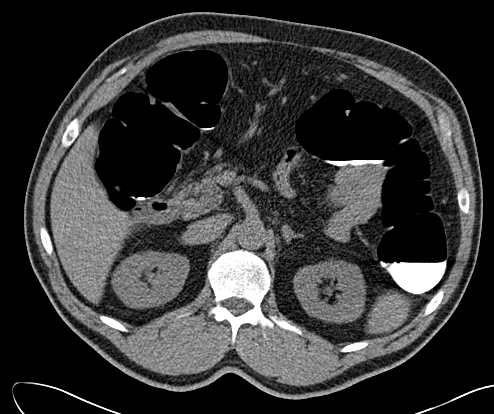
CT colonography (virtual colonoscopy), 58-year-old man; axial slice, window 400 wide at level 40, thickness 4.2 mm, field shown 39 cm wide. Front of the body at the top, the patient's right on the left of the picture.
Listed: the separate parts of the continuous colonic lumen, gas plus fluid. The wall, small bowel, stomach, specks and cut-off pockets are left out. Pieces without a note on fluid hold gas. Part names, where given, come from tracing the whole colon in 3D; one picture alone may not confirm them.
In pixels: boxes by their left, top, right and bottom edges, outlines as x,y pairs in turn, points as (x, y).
Patient supine: fluid settles along the posterior wall.
Level: about 11 cm above the iliac crests. The open lumen of the colon shows in 8 places.
1. Hepatic flexure running into the ascending colon, on the patient's right: outline (129,94,147,98,151,107,162,106,197,134,185,147,176,140,168,141,178,152,178,158,169,179,151,195,131,194,100,173,102,131,112,120,125,129,129,126,114,114,116,103); 5.1 cm wide.
2. Ascending colon near the hepatic flexure, on the patient's right: (l=114, t=194, r=130, b=205); 0.6 cm wide.
3. Transverse colon near the hepatic flexure, on the patient's right: (l=149, t=52, r=226, b=126); 4.0 cm wide.
4. Splenic flexure running into the transverse colon, on the patient's left: outline (335,92,342,92,351,100,349,107,341,109,345,117,350,118,359,105,371,104,378,108,379,114,387,110,395,113,407,124,409,135,396,140,381,162,341,165,328,162,306,148,297,131,302,118); 4.0 cm wide; 5% of it is fluid, contrast-tagged, about 540 HU, up to 6 mm deep, fluid at (l=327, t=158, r=382, b=165).
5. Descending colon running into the splenic flexure, on the patient's left: (l=378, t=215, r=445, b=293); 4.8 cm wide; fluid fills about 35%, contrast-tagged, about 700 HU, up to 27 mm deep, fluid at (l=381, t=259, r=445, b=293).
6. Splenic flexure, on the patient's left: (l=385, t=182, r=430, b=214); 2.2 cm wide.
7. Splenic flexure, on the patient's left: outline (410,141,416,144,416,151,406,155,392,164,386,164,386,162,398,149); 0.9 cm wide.
8. Splenic flexure, on the patient's left: outline (422,153,425,156,427,165,427,175,425,177,410,177,405,179,394,180,388,178,391,170); 1.5 cm wide.